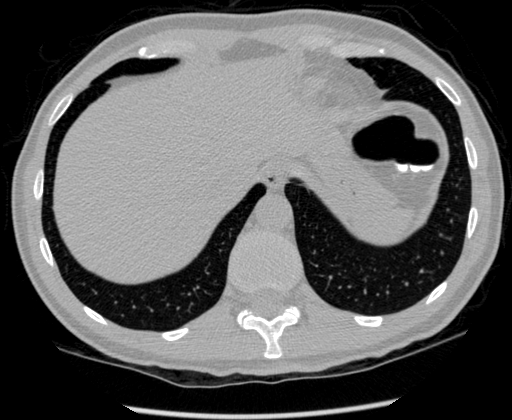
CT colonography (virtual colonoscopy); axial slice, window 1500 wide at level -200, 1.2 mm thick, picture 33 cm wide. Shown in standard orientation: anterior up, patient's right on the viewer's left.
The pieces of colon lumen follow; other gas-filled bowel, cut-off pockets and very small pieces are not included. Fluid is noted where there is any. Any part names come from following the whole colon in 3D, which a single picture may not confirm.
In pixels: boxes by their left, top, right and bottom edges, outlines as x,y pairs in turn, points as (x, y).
Position: supine (face up), as the fluid layers on the back side.
The slice lies about 16 cm above the iliac crests. Colon lumen: one piece.
Splenic flexure, on the patient's left, at outline (392,116,409,120,415,139,434,143,437,156,430,168,400,170,394,157,373,159,363,157,355,150,353,138,358,132): 2.6 cm wide, 10% of it is fluid, contrast-tagged, about 820 HU, up to 7 mm deep, fluid at (l=395, t=162, r=431, b=171).
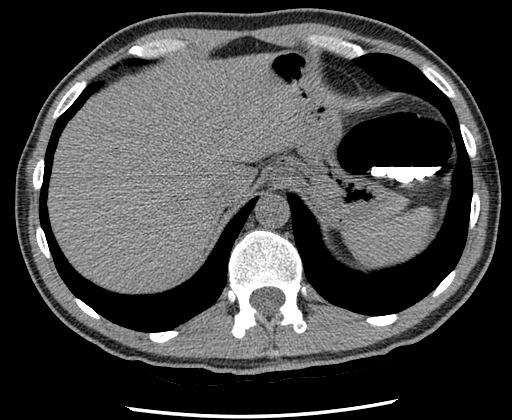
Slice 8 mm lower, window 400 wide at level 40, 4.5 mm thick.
One piece of colon lumen.
Splenic flexure, on the patient's left, at (l=340, t=114, r=450, b=181): 4.0 cm wide, fluid fills about 15%, contrast-tagged, about 1530 HU, up to 12 mm deep, fluid at (l=371, t=164, r=439, b=181).
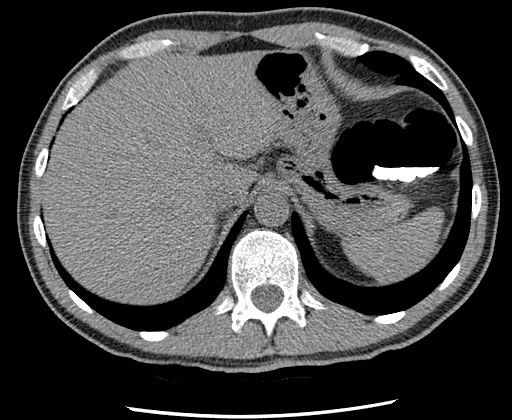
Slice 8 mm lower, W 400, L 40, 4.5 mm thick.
The open lumen of the colon shows in one place.
Splenic flexure, on the patient's left, at (l=333, t=112, r=454, b=180): 3.2 cm wide, fluid fills about 15%, tagged (1430 HU), up to 12 mm deep, fluid at (l=374, t=163, r=438, b=180).